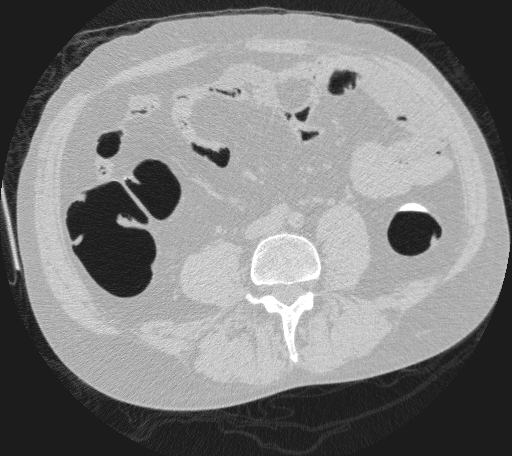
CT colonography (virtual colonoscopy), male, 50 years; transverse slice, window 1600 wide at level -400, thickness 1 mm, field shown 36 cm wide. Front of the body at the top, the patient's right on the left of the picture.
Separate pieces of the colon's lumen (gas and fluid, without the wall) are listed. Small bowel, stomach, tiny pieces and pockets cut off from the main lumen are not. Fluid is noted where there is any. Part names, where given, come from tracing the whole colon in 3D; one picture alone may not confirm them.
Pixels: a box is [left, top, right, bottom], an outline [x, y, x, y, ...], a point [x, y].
Patient prone: fluid settles along the front wall.
Level: at the iliac crests. Colon lumen: 3 pieces.
| Part | Side | Place | Width | Content |
| --- | --- | --- | --- | --- |
| ascending colon | on the patient's right | [67, 182, 155, 296] | 4.4 cm | gas |
| cecum near the ascending colon | on the patient's right | outline [147, 160, 164, 164, 179, 185, 175, 205, 167, 216, 160, 219, 150, 212, 126, 183, 130, 180, 131, 183, 141, 184, 134, 171] | 2.8 cm | gas |
| descending colon near the sigmoid colon | on the patient's left | [388, 203, 440, 254] | 3.0 cm | 10% of it is fluid, contrast-tagged, about 800 HU, up to 8 mm deep, fluid at [400, 203, 425, 213] |
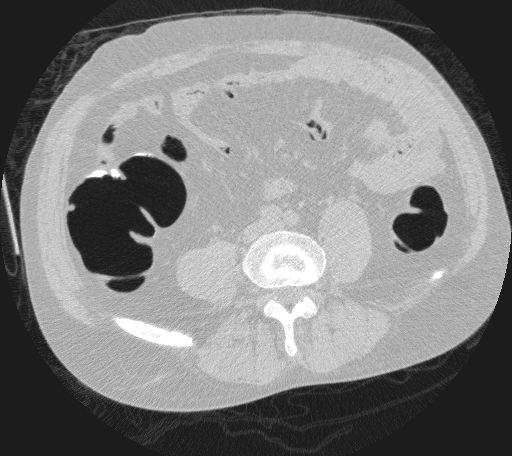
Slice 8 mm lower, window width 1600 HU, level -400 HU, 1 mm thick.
The open lumen of the colon shows in 4 places.
| Part | Side | Place | Width | Content |
| --- | --- | --- | --- | --- |
| stretch from the ascending colon to the cecum | on the patient's right | [67, 157, 185, 276] | 4.3 cm | a little fluid, tagged (590 HU), up to 8 mm deep, fluid at [87, 169, 118, 179] |
| ascending colon | on the patient's right | outline [136, 277, 137, 279, 142, 277, 142, 282, 136, 288, 127, 291, 114, 289, 108, 285, 109, 282, 114, 280, 119, 281, 124, 279, 132, 279] | 0.8 cm | gas |
| cecum | on the patient's right | [163, 137, 185, 160] | 1.2 cm | gas |
| descending colon near the sigmoid colon | on the patient's left | outline [420, 187, 434, 189, 441, 201, 446, 221, 441, 234, 436, 234, 432, 243, 416, 250, 409, 247, 399, 237, 393, 225, 396, 218, 402, 214, 423, 212, 422, 208, 410, 202, 415, 190] | 2.5 cm | gas |
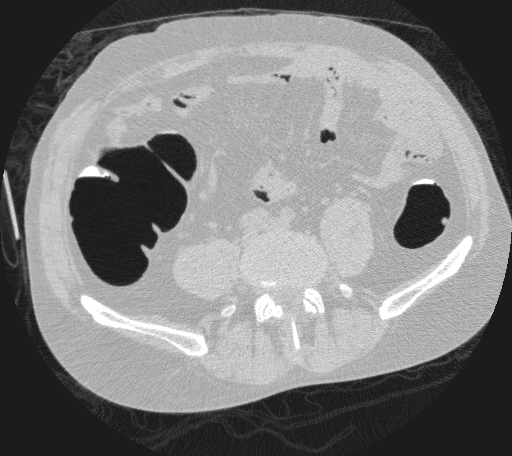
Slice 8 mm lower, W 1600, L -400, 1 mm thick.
Colon lumen: 2 pieces.
| Part | Side | Place | Width | Content |
| --- | --- | --- | --- | --- |
| stretch from the ascending colon to the cecum | on the patient's right | outline [167, 134, 185, 139, 195, 157, 195, 167, 188, 179, 160, 160, 184, 189, 184, 209, 169, 229, 163, 231, 151, 222, 156, 239, 152, 247, 139, 245, 147, 264, 138, 278, 122, 285, 107, 282, 92, 270, 73, 229, 70, 199, 75, 182, 85, 168, 93, 166, 105, 173, 106, 179, 117, 183, 119, 176, 98, 163, 106, 152, 137, 147, 152, 152, 148, 142] | 5.3 cm | under 5% fluid, contrast-tagged, about 720 HU, up to 9 mm deep, fluid at [79, 166, 106, 178] |
| descending colon near the sigmoid colon | on the patient's left | [394, 185, 449, 248] | 2.9 cm | gas-filled; some tagged residue lies along the wall |